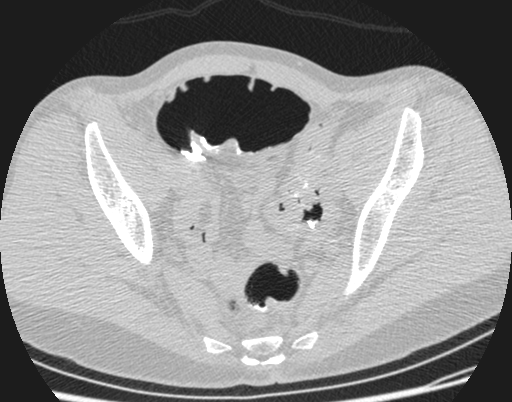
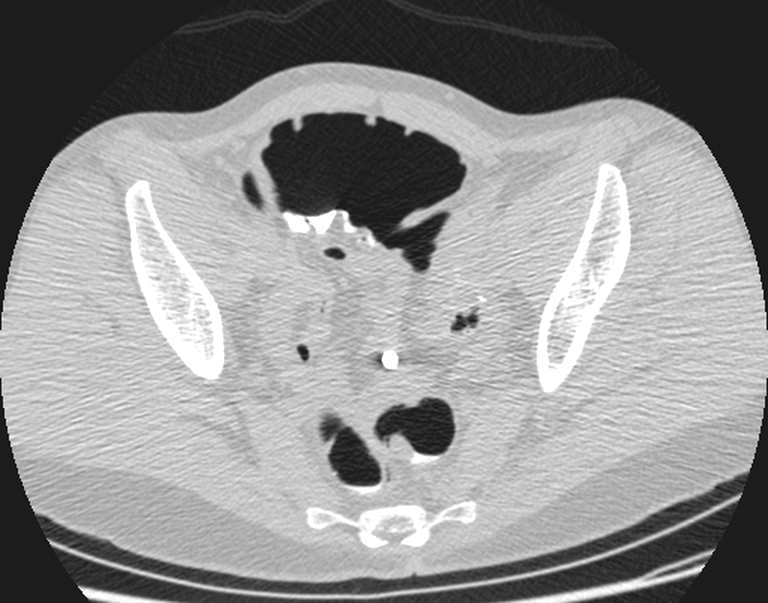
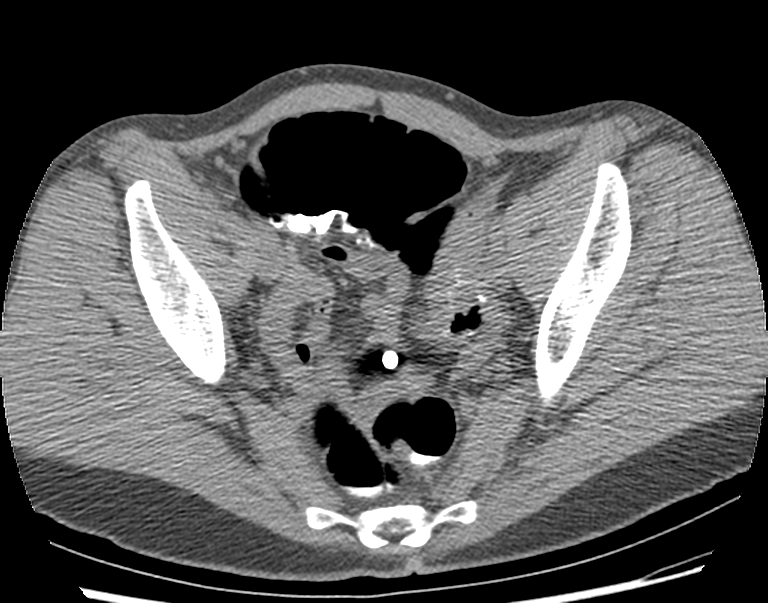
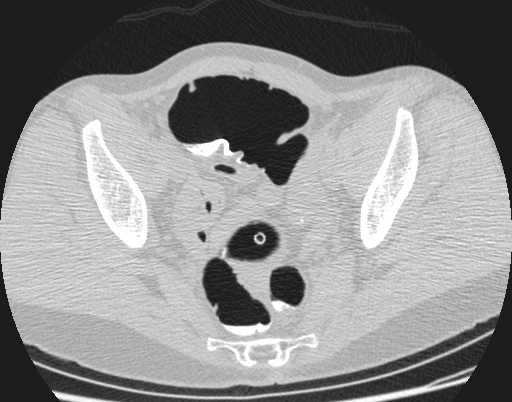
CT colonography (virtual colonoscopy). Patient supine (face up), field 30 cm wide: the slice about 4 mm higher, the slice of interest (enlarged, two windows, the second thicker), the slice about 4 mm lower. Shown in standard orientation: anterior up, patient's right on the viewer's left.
The slice lies about 9 cm below the top of the iliac crests.
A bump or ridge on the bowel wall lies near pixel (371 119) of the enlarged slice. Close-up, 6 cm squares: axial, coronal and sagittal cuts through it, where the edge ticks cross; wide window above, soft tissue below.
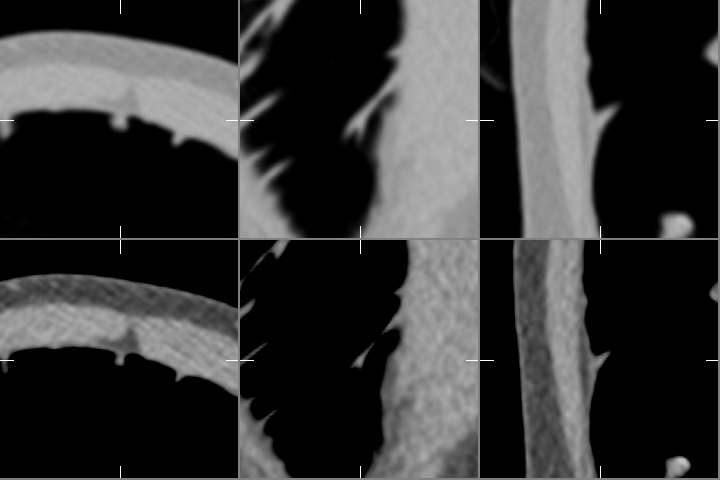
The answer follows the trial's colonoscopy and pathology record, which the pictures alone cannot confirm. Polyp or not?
No polyp was recorded on CT colonography or optical colonoscopy, so a look-alike is likely.